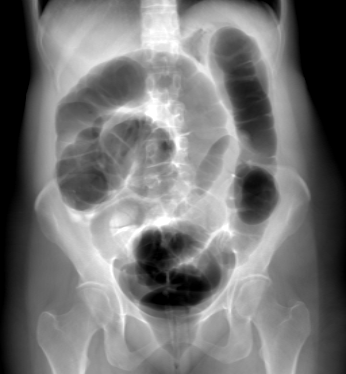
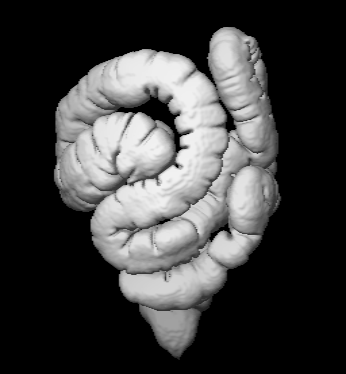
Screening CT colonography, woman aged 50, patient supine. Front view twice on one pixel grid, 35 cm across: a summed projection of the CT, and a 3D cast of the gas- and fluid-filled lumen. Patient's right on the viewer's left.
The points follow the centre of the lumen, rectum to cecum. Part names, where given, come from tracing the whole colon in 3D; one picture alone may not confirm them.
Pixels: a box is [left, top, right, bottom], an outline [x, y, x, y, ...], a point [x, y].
Rectum: [181, 349] to [181, 317] to [192, 292] to [184, 280].
Rectosigmoid region: [184, 280] to [156, 269] to [154, 238].
Sigmoid colon: [154, 238] to [183, 246] to [210, 268] to [186, 278] to [156, 259] to [151, 244] to [183, 246] to [208, 268] to [193, 292] to [153, 288] to [132, 277] to [162, 296] to [198, 282] to [221, 254] to [247, 232] to [246, 202] to [258, 182].
Sigmoid-descending junction: [258, 182] to [257, 208] to [251, 180] to [256, 164].
Descending colon: [256, 164] to [254, 125] to [247, 90] to [239, 55].
Splenic flexure: [239, 55] to [225, 47] to [229, 74].
Transverse colon: [229, 74] to [246, 108] to [263, 138] to [233, 152] to [214, 182] to [199, 214] to [180, 242] to [144, 253] to [110, 238] to [122, 212] to [156, 201] to [190, 180] to [204, 146] to [199, 108] to [174, 77] to [136, 80] to [129, 84].
Right colic (hepatic) flexure: [129, 84] to [113, 84] to [95, 102].
Ascending colon: [95, 102] to [76, 126] to [79, 152].
Upper cecum or lowest ascending colon: [79, 152] to [84, 186] to [89, 182] to [106, 154] to [117, 142].
Cecum: [117, 142] to [149, 143] to [154, 143].
Length along the centre, lowest rectum to cecum: 205 cm. It holds 2,340 mL of gas and 240 mL of fluid. The largest share of the fluid, 110 mL, is in the transverse colon. Widest in the upper cecum or lowest ascending colon, 4.8 cm. Above the iliac crests, the splenic flexure rises 12 cm and the hepatic flexure 8 cm. The transverse colon dips 9 cm below the iliac crests.